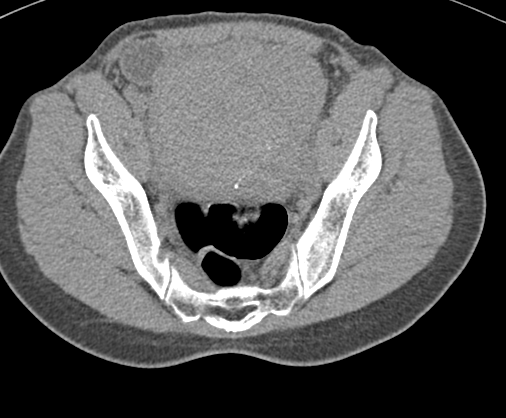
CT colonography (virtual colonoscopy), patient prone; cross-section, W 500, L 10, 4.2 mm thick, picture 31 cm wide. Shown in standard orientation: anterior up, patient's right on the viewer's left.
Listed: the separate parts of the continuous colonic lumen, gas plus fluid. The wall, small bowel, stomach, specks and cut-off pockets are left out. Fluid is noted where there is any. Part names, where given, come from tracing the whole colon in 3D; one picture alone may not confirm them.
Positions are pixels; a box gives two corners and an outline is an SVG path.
The slice lies about 8 cm below the top of the iliac crests. 2 separate pieces of colon lumen.
Loop of colon, near the midline, at outline M269 205L280 206L284 210L285 227L272 247L258 257L230 254L213 243L194 248L185 239L178 221L179 209L188 207L196 212L205 225L211 217L222 218L233 227L238 238L245 236L258 224L265 207Z: 1.7 cm wide. Loop of colon, near the midline, at x1=203 y1=254 x2=237 y2=282: 1.4 cm wide.